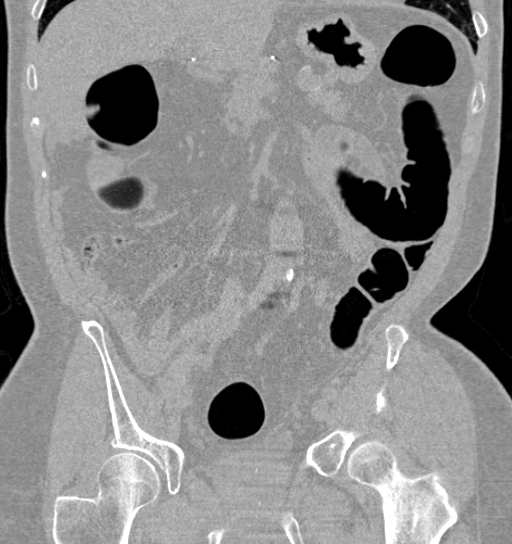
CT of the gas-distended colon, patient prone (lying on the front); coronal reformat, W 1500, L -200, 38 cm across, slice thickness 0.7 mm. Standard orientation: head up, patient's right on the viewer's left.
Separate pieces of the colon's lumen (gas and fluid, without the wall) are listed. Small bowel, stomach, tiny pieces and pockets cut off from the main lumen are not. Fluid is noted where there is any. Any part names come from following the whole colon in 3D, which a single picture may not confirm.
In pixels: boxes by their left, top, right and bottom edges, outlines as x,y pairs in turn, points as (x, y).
The open lumen of the colon shows in 7 places.
1. Hepatic flexure, on the patient's right: (l=86, t=65, r=157, b=145); 4.2 cm wide.
2. Cecum near the ascending colon, on the patient's right: (l=87, t=161, r=122, b=175); 1.1 cm wide; fluid-filled, almost no gas, not tagged, about 30 HU.
3. Sigmoid colon, near the midline: (l=209, t=382, r=263, b=438); 3.7 cm wide.
4. Junction of the sigmoid and descending colon, on the patient's left: outline (351,288,359,291,369,302,370,307,366,315,361,318,361,323,353,342,342,348,333,341,331,326,337,311,336,306); 2.1 cm wide.
5. Transverse colon, on the patient's left: outline (414,101,429,104,435,128,441,132,449,166,446,210,442,224,427,238,387,239,350,211,338,180,345,173,361,179,362,184,377,182,385,189,384,201,395,188,403,207,407,207,402,186,409,188,411,184,403,179,402,172,405,166,417,162,407,156,403,111); 3.0 cm wide.
6. Descending colon, on the patient's left: outline (381,249,393,250,400,256,407,273,407,281,404,288,395,291,390,298,377,301,361,285,358,279,368,269,374,274,377,273,372,257); 2.2 cm wide.
7. Splenic flexure, on the patient's left: (l=381, t=25, r=454, b=86); 4.3 cm wide.